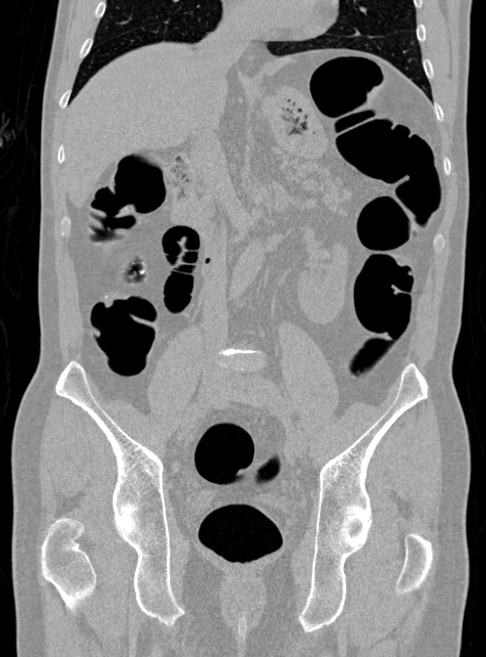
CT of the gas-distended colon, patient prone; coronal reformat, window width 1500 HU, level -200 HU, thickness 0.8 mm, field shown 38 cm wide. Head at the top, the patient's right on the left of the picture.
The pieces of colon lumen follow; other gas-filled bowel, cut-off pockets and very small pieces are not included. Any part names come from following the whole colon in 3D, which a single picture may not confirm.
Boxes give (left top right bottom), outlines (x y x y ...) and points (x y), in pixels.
Colon lumen: 11 pieces.
1. Colon, on the patient's right: (91 297 155 375); 3.6 cm wide; gas only.
2. Colon, on the patient's right: outline (132 156 160 170 163 200 148 212 137 211 134 204 127 203 113 217 132 216 134 222 128 227 111 228 108 225 107 234 98 235 96 230 105 230 102 220 107 214 92 206 95 194 106 187 113 194 116 193 118 165 124 158); 3.3 cm wide; gas-filled, no fluid.
3. Colon, near the midline: (195 424 253 483); 3.9 cm wide; gas only.
4. Rectum, near the midline: (199 505 281 562); 4.3 cm wide; gas-filled, no fluid.
5. Colon, near the midline: (259 461 278 479); 1.1 cm wide; filled with gas.
6. Colon, on the patient's left: (310 57 382 117); 4.2 cm wide; filled with gas.
7. Colon, on the patient's left: outline (366 111 372 112 373 115 345 129 340 131 336 130 335 124 339 120); 0.9 cm wide; filled with gas.
8. Colon, on the patient's left: outline (374 120 390 122 391 130 398 125 406 127 408 138 416 135 431 151 440 200 424 223 417 221 396 192 399 185 410 179 408 174 393 182 372 177 346 160 337 146 338 136); 4.0 cm wide; almost all gas.
9. Colon, on the patient's left: outline (373 339 393 342 386 347 385 351 372 364 363 367 362 370 357 369 354 372 352 370 353 361 360 350 365 346 365 344); 1.4 cm wide; no fluid.
10. Colon, on the patient's left: (354 255 412 339); 3.4 cm wide; gas only.
11. Colon, on the patient's left: (357 196 408 250); 3.8 cm wide; filled with gas.